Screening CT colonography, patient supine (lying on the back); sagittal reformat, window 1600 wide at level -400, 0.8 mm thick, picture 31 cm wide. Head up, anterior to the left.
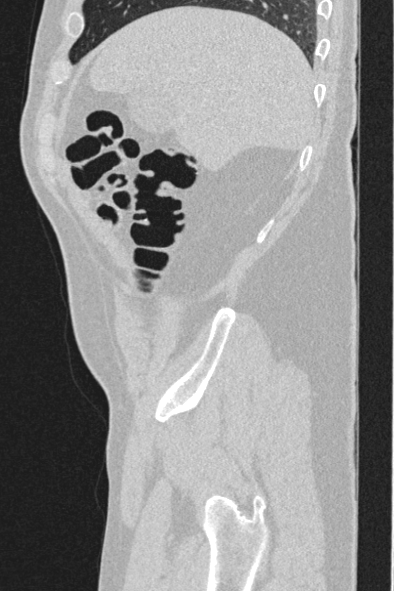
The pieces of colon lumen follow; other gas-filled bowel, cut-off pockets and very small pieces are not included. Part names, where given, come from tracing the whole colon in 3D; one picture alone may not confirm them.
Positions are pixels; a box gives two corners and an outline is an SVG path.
The plane lies 11 cm right of the midline. Colon lumen: 3 pieces.
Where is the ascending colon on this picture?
Outline M156 150L170 157L178 154L185 156V164L195 171L194 179L188 186H177L164 179L155 189L156 196L170 197L180 202V208L172 213L182 214V218L174 223L183 225L179 232L173 234L172 243L166 246L137 244L131 235L134 223L145 226L151 223L146 216L134 218L135 214L147 212L144 208L136 209L139 189L135 180L139 174L147 178L154 176L152 169L140 168V160Z, 2.1 cm wide, filled with gas; x1=135 y1=248 x2=167 y2=269, 1.4 cm wide, no fluid.
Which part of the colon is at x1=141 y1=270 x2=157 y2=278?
Cecum-ascending junction, 0.5 cm wide, gas-filled, no fluid.